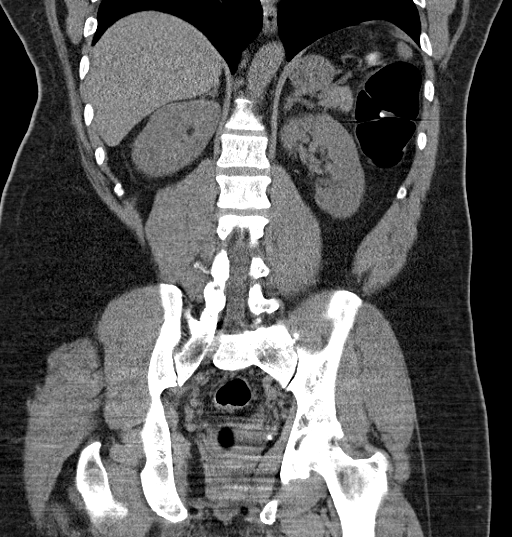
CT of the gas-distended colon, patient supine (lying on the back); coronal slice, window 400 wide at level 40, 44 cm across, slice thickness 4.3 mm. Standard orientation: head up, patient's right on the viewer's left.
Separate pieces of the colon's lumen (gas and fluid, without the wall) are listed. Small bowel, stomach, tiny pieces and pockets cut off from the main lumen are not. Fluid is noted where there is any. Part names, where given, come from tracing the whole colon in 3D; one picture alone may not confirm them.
Boxes give (left top right bottom), outlines (x y x y ...) and points (x y), in pixels.
Colon lumen: 3 pieces.
| Part | Side | Place | Width | Content |
| --- | --- | --- | --- | --- |
| rectum | near the midline | (217 381 248 406) | 1.9 cm | a trace of fluid |
| descending colon | on the patient's left | (356 64 419 120) | 3.8 cm | gas |
| descending colon | on the patient's left | (357 119 414 165) | 3.3 cm | gas |